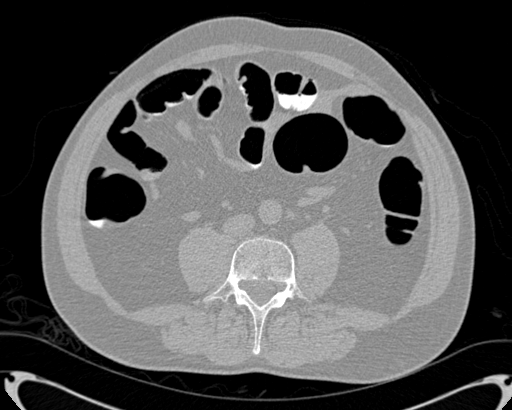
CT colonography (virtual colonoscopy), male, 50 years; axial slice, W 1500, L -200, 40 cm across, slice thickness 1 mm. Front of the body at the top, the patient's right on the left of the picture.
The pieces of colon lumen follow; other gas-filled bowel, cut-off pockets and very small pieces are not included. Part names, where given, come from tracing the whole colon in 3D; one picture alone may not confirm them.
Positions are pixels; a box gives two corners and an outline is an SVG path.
Position: supine (lying on the back), as the fluid layers on the posterior side.
Height: about 3 cm above the top of the iliac crests. Colon lumen: 5 pieces.
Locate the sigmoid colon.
On the patient's left, x1=273 y1=114 x2=347 y2=172, 4.2 cm wide, filled with gas; on the patient's left, x1=343 y1=96 x2=404 y2=143, 3.2 cm wide, filled with gas.
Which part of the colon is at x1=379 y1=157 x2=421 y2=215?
Descending colon, 3.1 cm wide, gas-filled, no fluid.
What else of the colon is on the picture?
Ascending colon, on the patient's right, x1=86 y1=167 x2=145 y2=227, 3.5 cm wide, fluid fills about 5%, tagged (510 HU), up to 9 mm deep, fluid at x1=88 y1=217 x2=108 y2=227.
Descending colon, on the patient's left, x1=386 y1=215 x2=417 y2=243, 1.2 cm wide, gas-filled, no fluid.